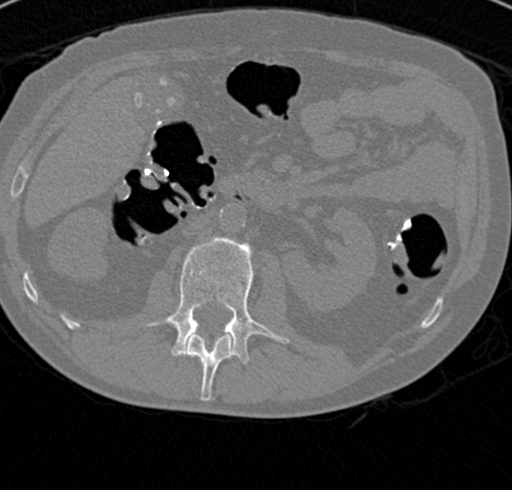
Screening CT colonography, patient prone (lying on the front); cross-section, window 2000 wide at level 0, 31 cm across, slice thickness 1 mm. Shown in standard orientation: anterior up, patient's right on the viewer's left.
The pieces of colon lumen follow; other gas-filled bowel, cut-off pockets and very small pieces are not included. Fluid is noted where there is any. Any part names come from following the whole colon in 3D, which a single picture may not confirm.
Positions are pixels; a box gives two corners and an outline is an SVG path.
Level: about 6 cm above the iliac crests. The open lumen of the colon shows in 4 places.
1. Hepatic flexure running into the ascending colon, on the patient's right: outline M132 170L139 172V183L145 189L154 191L160 187V183H168L169 187L185 200L174 194L172 198L177 204L168 197L161 201L164 210L172 215L176 222L158 233L144 228L128 216V223L135 233L133 243L120 237L114 226L115 203L127 200L132 193V187L126 179Z; 2.1 cm wide; gas, with bright residue at its wall.
2. Hepatic flexure, near the midline: outline M182 122L192 128L202 150L195 161L207 164L212 170L211 183H202L197 188L198 196L205 201L203 205L196 204L190 193L177 181H171L165 174L167 172L169 175V170L154 161L152 155V151L157 147V131L164 126Z; 2.5 cm wide; gas, with bright residue at its wall.
3. Transverse colon, on the patient's left: x1=227 y1=62 x2=299 y2=116; 2.6 cm wide.
4. Descending colon, on the patient's left: x1=402 y1=214 x2=445 y2=276; 2.3 cm wide; gas-filled; some tagged residue lies along the wall.